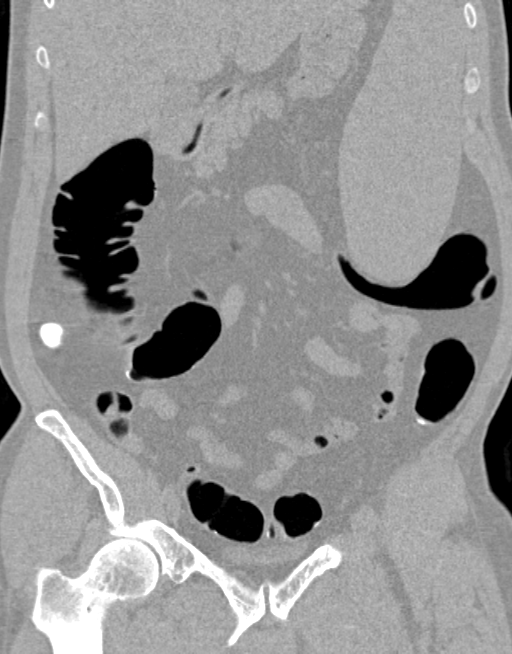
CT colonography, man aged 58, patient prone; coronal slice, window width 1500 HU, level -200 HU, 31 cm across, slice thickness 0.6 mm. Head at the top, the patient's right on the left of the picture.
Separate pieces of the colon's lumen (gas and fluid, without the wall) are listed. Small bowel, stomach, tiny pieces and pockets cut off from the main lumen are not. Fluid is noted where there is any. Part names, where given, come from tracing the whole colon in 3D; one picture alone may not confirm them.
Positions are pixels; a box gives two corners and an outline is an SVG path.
8 separate pieces of colon lumen.
Colonic loop, on the patient's right, at x1=40 y1=323 x2=63 y2=348: 1.3 cm wide, fluid-filled, almost no gas, tagged bright, near 1190 HU. Colonic loop, on the patient's right, at outline M132 139L150 148L154 188L147 204H123L125 210H141L136 221L121 223L131 227L130 234L104 241H128L108 256L127 248L136 254L134 270L120 273L124 280L106 289L109 294L123 290L130 298L125 311L98 306L86 294L87 284L67 273L74 269L60 258L80 256L55 249V230H67L55 226L53 210L58 194L74 198L63 184Z: 3.4 cm wide. Colonic loop, on the patient's right, at outline M190 302L211 307L217 313L220 328L215 340L185 371L163 377H133L132 372H136L133 366L135 349L162 330L173 310Z: 3.1 cm wide. Colonic loop, near the midline, at outline M195 481H199L201 486L207 483L217 484L223 489L224 496L238 497L240 501L249 502L256 507L262 517V527L257 539H233L212 529L209 526L210 519L200 521L193 513L188 493Z: 2.4 cm wide. Colonic loop, on the patient's left, at x1=274 y1=494 x2=320 y2=536: 2.1 cm wide. Colonic loop, on the patient's left, at outline M456 235H471L481 241L487 267L470 290L471 301L464 306L427 309L381 301L355 288L340 262L348 263L369 284L401 289L414 281L433 262L441 246Z: 3.0 cm wide. Colonic loop, on the patient's left, at x1=416 y1=339 x2=473 y2=421: 2.9 cm wide. Colonic loop, on the patient's left, at x1=482 y1=277 x2=494 y2=297: 0.6 cm wide.